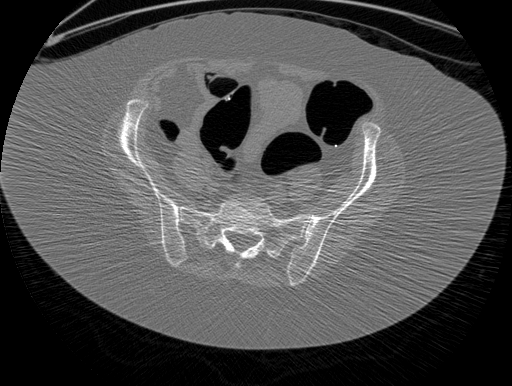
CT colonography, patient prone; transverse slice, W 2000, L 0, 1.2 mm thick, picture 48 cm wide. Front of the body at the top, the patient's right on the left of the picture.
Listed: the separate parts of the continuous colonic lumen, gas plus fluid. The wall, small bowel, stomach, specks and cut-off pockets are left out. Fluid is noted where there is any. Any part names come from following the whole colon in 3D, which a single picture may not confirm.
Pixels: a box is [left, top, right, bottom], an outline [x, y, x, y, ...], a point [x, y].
The slice lies about 5 cm below the top of the iliac crests. The open lumen of the colon shows in 3 places.
Colonic loop, near the midline, at outline [243, 86, 249, 89, 249, 121, 246, 131, 240, 143, 234, 148, 224, 144, 217, 148, 225, 153, 225, 160, 229, 158, 233, 161, 233, 166, 226, 169, 222, 167, 227, 166, 217, 162, 219, 160, 213, 157, 202, 142, 200, 130, 207, 113, 220, 101, 229, 101]: 3.9 cm wide. Colonic loop, on the patient's left, at [261, 133, 320, 174]: 3.1 cm wide. Colonic loop, on the patient's left, at [306, 81, 371, 144]: 4.0 cm wide.